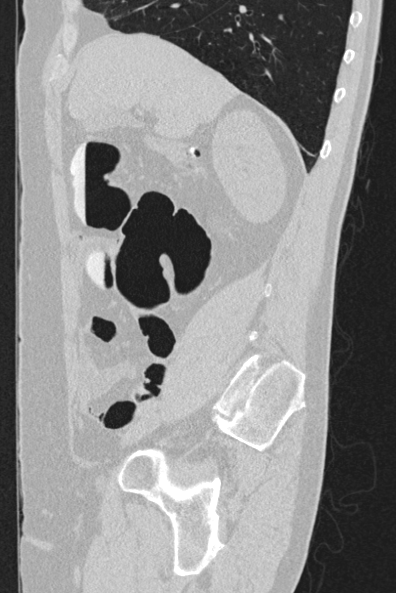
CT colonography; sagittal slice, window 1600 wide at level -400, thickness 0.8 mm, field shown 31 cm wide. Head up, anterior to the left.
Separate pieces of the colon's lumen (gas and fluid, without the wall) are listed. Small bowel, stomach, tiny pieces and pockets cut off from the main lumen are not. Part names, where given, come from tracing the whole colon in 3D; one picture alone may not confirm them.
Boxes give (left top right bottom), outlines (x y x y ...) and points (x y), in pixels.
The fluid lies against the anterior wall of the bowel, so the patient is prone (face down).
The plane lies 5 cm right of the midline. Colon lumen: 3 pieces.
1. Colon: (71 142 129 229); 3.4 cm wide; fluid fills about 25%, contrast-tagged, about 270 HU, up to 12 mm deep, fluid at (71 144 86 222).
2. Colon: (81 250 112 288); 1.9 cm wide; about 80% fluid, tagged (250 HU), up to 20 mm deep, fluid at (81 250 105 288).
3. Colon: (116 192 210 307); 3.9 cm wide; no fluid.